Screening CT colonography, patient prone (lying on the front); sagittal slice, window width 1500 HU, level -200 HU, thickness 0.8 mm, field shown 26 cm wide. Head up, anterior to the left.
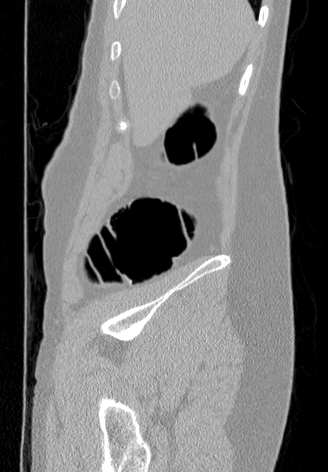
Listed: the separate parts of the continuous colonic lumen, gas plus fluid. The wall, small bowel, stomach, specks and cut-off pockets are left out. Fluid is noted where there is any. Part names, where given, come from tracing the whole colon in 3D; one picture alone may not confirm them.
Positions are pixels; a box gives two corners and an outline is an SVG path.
The plane lies 11 cm right of the midline. 4 separate pieces of colon lumen.
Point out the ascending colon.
Ascending colon near the cecum, x1=88 y1=198 x2=185 y2=283, 5.0 cm wide; x1=182 y1=212 x2=193 y2=237, 0.6 cm wide.
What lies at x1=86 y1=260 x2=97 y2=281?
Cecum, 0.4 cm wide.
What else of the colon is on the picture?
Right colic (hepatic) flexure, x1=165 y1=106 x2=215 y2=164, 2.3 cm wide.